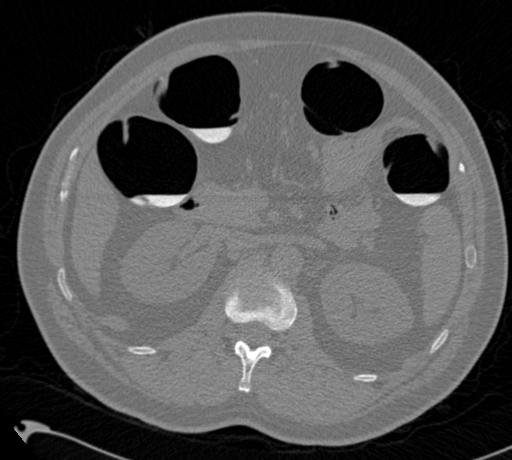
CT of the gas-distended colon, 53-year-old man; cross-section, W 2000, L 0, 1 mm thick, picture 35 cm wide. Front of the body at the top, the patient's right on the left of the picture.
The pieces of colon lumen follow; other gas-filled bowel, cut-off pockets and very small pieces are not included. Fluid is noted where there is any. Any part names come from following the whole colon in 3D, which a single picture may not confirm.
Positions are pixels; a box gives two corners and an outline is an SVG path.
Position: supine (lying on the back), as the fluid layers on the back side.
Level: about 11 cm above the top of the iliac crests. Colon lumen: 4 pieces.
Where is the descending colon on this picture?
On the patient's left, x1=383 y1=134 x2=448 y2=206, 3.9 cm wide, 15% of it is fluid, tagged bright, near 660 HU, up to 10 mm deep, fluid at x1=395 y1=192 x2=441 y2=206.
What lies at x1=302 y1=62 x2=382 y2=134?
Transverse colon, 4.3 cm wide.
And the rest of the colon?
Ascending colon near the hepatic flexure, on the patient's right, x1=98 y1=116 x2=196 y2=207, 5.2 cm wide, fluid fills about 10%, tagged (720 HU), up to 10 mm deep, fluid at x1=130 y1=193 x2=185 y2=207.
Transverse colon near the hepatic flexure, on the patient's right, x1=160 y1=56 x2=239 y2=142, 4.7 cm wide, 10% of it is fluid, tagged bright, near 690 HU, up to 12 mm deep, fluid at x1=190 y1=125 x2=231 y2=142.